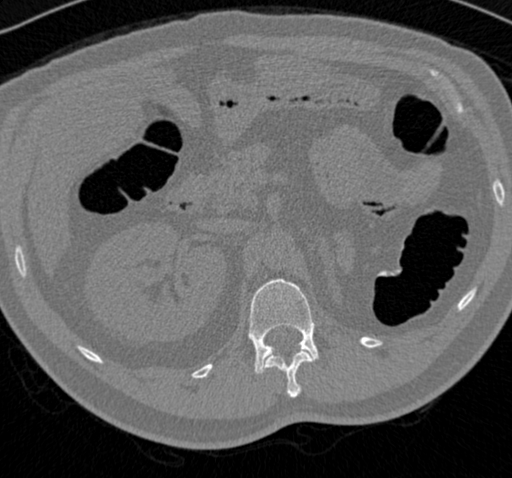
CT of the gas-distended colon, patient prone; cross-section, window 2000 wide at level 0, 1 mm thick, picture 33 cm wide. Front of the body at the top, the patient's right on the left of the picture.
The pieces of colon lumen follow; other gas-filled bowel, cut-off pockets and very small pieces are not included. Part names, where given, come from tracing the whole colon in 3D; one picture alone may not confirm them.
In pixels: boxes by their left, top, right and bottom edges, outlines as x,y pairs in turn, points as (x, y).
Level: about 13 cm above the iliac crests. 5 separate pieces of colon lumen.
Hepatic flexure, on the patient's right, at outline (138,144,176,156,173,170,165,182,155,190,143,185,144,195,139,199,132,198,117,186,117,191,126,200,126,204,117,211,101,213,86,208,80,199,85,179,111,160,117,161): 2.5 cm wide, gas-filled, no fluid. Transverse colon near the hepatic flexure, on the patient's right, at (l=144, t=121, r=181, b=151): 1.5 cm wide, no fluid. Descending colon near the left colic (splenic) flexure, on the patient's left, at outline (435,212,464,219,467,231,460,236,465,244,455,246,462,257,424,311,397,324,384,323,374,310,376,279,397,277,402,272,400,260,406,239,420,217): 3.3 cm wide, gas-filled; some tagged residue lies along the wall. Transverse colon near the left colic (splenic) flexure, on the patient's left, at (l=393, t=96, r=440, b=151): 2.7 cm wide, gas only. Left colic (splenic) flexure running into the transverse colon, on the patient's left, at (l=426, t=128, r=447, b=153): 0.7 cm wide, no fluid.
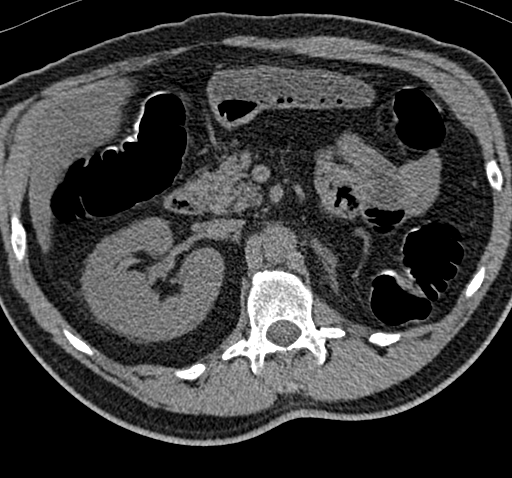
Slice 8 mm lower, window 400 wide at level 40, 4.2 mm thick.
4 separate pieces of colon lumen.
Transverse colon running into the hepatic flexure, on the patient's right, at outline (161,95,172,96,183,110,181,122,168,123,184,132,178,166,169,183,148,197,104,214,90,212,84,196,74,190,81,212,70,207,70,217,57,213,54,200,72,173,86,169,97,156,104,162,108,151,116,156,124,154,128,139,137,144,147,105): 3.3 cm wide, gas, with bright residue at its wall. Descending colon, on the patient's left, at outline (391,286,395,286,400,290,415,310,417,309,416,302,424,303,428,309,425,316,410,317,393,323,380,318,372,306,374,292,380,287): 2.1 cm wide, no fluid. Transverse colon near the left colic (splenic) flexure, on the patient's left, at (l=395, t=90, r=443, b=147): 2.1 cm wide, no fluid. Descending colon, on the patient's left, at outline (428,227,451,230,454,235,448,233,445,237,455,242,461,250,457,261,450,257,445,259,454,268,454,272,446,278,441,274,438,275,437,278,445,284,441,290,432,280,427,280,426,284,436,295,433,299,424,290,418,280,419,276,414,275,416,270,407,262,408,254,405,252,410,234): 2.6 cm wide, filled with gas.
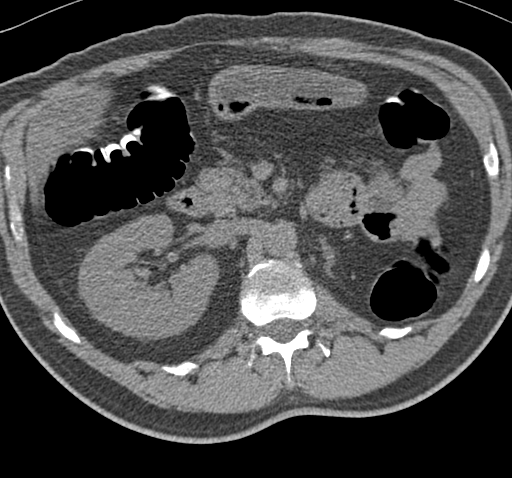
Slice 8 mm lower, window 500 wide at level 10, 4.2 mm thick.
Colon lumen: 3 pieces.
Transverse colon running into the hepatic flexure, on the patient's right, at outline (151,87,175,95,183,108,191,148,186,160,177,158,181,174,170,174,172,186,160,194,152,188,152,198,144,202,136,194,131,206,92,210,73,224,57,221,46,209,46,188,59,162,66,157,69,167,87,148,91,168,99,165,97,151,109,165,113,159,110,154,105,159,101,149,121,139,120,157,131,158,126,136,134,132,134,142,144,147,146,125,130,127,128,119): 3.3 cm wide, 10% of it is fluid, tagged (220 HU), up to 11 mm deep, fluid at (l=139, t=87, r=176, b=103), (l=126, t=132, r=135, b=145), (l=101, t=139, r=122, b=160) and (l=80, t=148, r=92, b=153). Descending colon, on the patient's left, at (l=372, t=269, r=435, b=319): 3.0 cm wide, no fluid. Transverse colon near the left colic (splenic) flexure, on the patient's left, at (l=381, t=92, r=447, b=146): 2.2 cm wide, under 5% fluid, contrast-tagged, about 410 HU, up to 4 mm deep, fluid at (l=387, t=98, r=399, b=104).